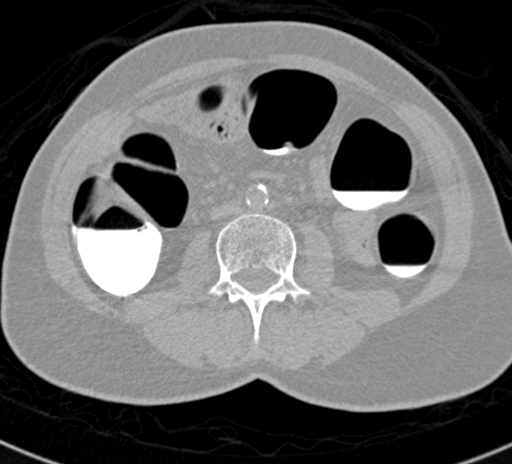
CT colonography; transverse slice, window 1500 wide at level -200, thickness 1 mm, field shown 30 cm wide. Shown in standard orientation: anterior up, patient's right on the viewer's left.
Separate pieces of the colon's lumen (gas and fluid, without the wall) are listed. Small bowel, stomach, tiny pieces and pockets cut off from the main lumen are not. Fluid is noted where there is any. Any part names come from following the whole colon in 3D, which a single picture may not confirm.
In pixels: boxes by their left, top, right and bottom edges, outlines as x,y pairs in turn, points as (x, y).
Position: supine (face up), as the fluid layers on the posterior side.
Level: about 4 cm above the top of the iliac crests. The open lumen of the colon shows in 7 places.
1. Ascending colon, on the patient's right: (l=73, t=178, r=93, b=222); 0.7 cm wide.
2. Ascending colon, on the patient's right: (l=74, t=207, r=144, b=295); 3.7 cm wide; about 85% fluid, contrast-tagged, about 860 HU, up to 42 mm deep, fluid at (l=74, t=225, r=144, b=295).
3. Cecum near the ascending colon, on the patient's right: outline (118,163,176,176,181,180,187,192,187,201,177,225,161,225,115,180,113,172); 2.6 cm wide.
4. Cecum, on the patient's right: outline (140,134,149,134,162,139,171,151,174,168,126,154,123,149,125,142,131,137); 1.5 cm wide.
5. Transverse colon, near the midline: (l=249, t=70, r=336, b=154); 4.1 cm wide; under 5% fluid, tagged bright, near 780 HU, up to 6 mm deep, fluid at (l=262, t=144, r=293, b=154).
6. Transverse colon, on the patient's left: (l=331, t=119, r=410, b=210); 4.4 cm wide; fluid fills about 20%, tagged (810 HU), up to 13 mm deep, fluid at (l=333, t=188, r=406, b=210).
7. Descending colon, on the patient's left: (l=379, t=215, r=433, b=277); 3.0 cm wide; about 15% fluid, tagged (800 HU), up to 9 mm deep, fluid at (l=385, t=263, r=424, b=277).